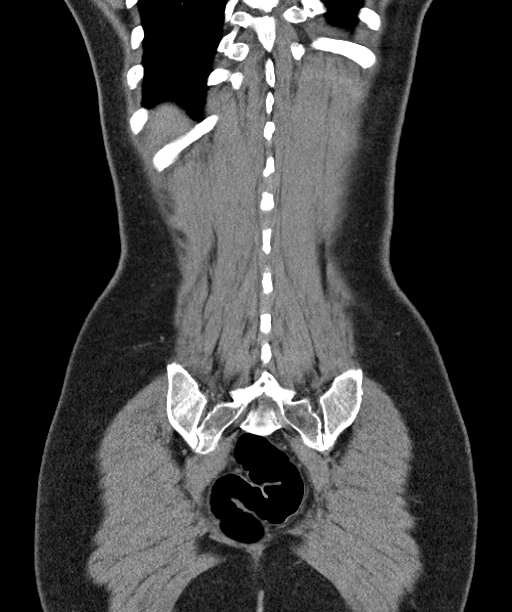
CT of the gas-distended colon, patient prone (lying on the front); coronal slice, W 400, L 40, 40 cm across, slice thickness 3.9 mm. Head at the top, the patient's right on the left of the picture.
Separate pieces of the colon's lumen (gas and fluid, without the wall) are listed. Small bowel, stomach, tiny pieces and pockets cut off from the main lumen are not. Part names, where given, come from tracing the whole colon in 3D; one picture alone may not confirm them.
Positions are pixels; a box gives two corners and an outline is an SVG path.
Colon lumen: one piece.
| Part | Side | Place | Width | Content |
| --- | --- | --- | --- | --- |
| stretch from the rectum to the sigmoid colon | near the midline | outline M248 436L263 439L286 458L300 479L301 495L296 508L279 522L271 521L238 495L228 496L227 500L241 515L252 518L259 526L258 536L242 539L223 529L226 519L214 510V488L218 481L228 475L236 476L252 489H258L265 500L270 497L265 488L283 484L282 479L253 480L251 470L238 460L239 442Z | 2.6 cm | gas-filled, no fluid |